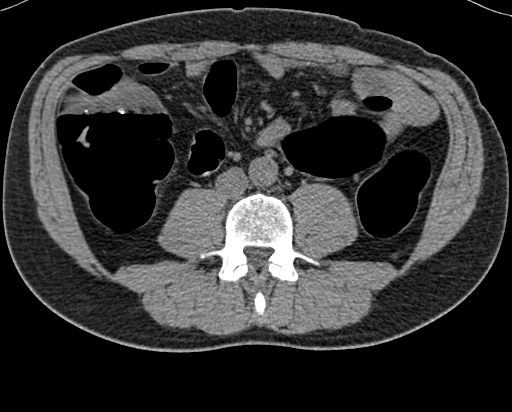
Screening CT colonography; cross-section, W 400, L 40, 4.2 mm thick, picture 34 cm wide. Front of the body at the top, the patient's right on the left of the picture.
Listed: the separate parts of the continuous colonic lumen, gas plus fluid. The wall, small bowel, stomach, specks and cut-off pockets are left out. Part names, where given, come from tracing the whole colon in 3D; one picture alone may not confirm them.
In pixels: boxes by their left, top, right and bottom edges, outlines as x,y pairs in turn, points as (x, y).
The fluid lies against the front wall of the bowel, so the patient is prone (lying on the front).
Height: about 2 cm above the iliac crests. Colon lumen: 3 pieces.
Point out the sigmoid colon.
On the patient's left, (l=286, t=120, r=381, b=176), 3.5 cm wide, gas only.
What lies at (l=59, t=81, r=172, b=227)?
Cecum near the ascending colon, 4.6 cm wide, 20% of it is fluid, not tagged, about 20 HU, up to 25 mm deep, fluid at (l=67, t=81, r=163, b=117).
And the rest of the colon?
Descending colon, on the patient's left, (l=359, t=155, r=426, b=235), 3.6 cm wide, gas only.
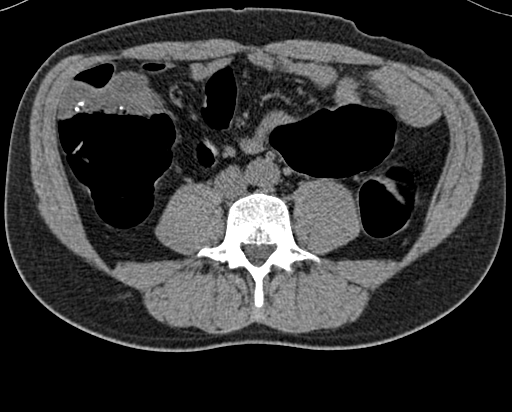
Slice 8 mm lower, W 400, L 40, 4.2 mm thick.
The open lumen of the colon shows in 4 places.
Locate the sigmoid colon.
On the patient's left, (l=272, t=107, r=392, b=176), 4.2 cm wide, gas-filled, no fluid.
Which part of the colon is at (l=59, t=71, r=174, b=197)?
Cecum, 5.6 cm wide, about 30% fluid, not tagged, about 30 HU, up to 35 mm deep, fluid at (l=59, t=71, r=166, b=123).
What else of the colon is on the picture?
Cecum near the ascending colon, on the patient's right, (l=97, t=197, r=151, b=225), 1.7 cm wide, no fluid.
Descending colon, on the patient's left, (l=361, t=181, r=404, b=235), 2.4 cm wide, no fluid.
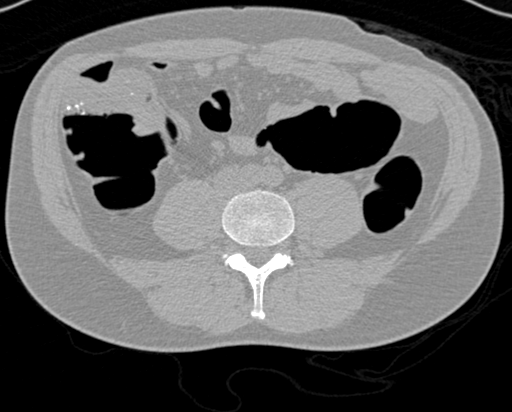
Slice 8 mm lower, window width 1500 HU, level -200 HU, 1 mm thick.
The open lumen of the colon shows in 3 places.
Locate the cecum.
On the patient's right, outline (123,81,148,103,145,109,165,154,150,170,154,184,148,200,135,206,109,208,97,198,94,186,120,177,93,175,79,166,78,161,84,159,85,153,74,153,69,147,67,136,73,129,64,127,63,110), 5.0 cm wide, about 25% fluid, untagged (40 HU), fluid at outline (123,81,148,103,149,107,145,109,151,117,151,125,155,127,155,133,136,136,131,131,134,125,132,117,123,113,113,113,106,117,105,114,64,117,65,108,82,104,91,94,102,92).
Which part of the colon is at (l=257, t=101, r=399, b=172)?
Sigmoid colon, 4.1 cm wide, no fluid.
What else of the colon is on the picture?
Descending colon near the sigmoid colon, on the patient's left, (l=364, t=157, r=421, b=232), 2.7 cm wide, filled with gas.